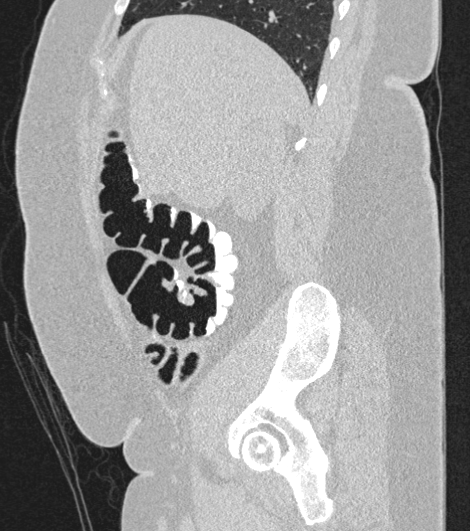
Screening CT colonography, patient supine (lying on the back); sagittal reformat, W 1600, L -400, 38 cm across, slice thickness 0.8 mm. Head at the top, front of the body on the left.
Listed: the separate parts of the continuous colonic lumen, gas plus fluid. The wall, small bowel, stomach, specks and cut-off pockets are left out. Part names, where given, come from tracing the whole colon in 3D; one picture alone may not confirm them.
Pixels: a box is [left, top, right, bottom], an outline [x, y, x, y, ...], a point [x, y].
The plane lies 8 cm right of the midline. Colon lumen: 2 pieces.
| Part | Place | Width | Content |
| --- | --- | --- | --- |
| colonic loop | outline [116, 142, 123, 143, 121, 151, 129, 154, 141, 186, 130, 201, 150, 201, 142, 210, 148, 223, 157, 205, 171, 205, 170, 228, 180, 212, 195, 212, 200, 222, 190, 235, 210, 222, 230, 237, 237, 263, 229, 272, 232, 301, 207, 335, 196, 335, 191, 320, 184, 338, 172, 336, 174, 321, 161, 334, 157, 312, 150, 327, 132, 310, 128, 296, 148, 266, 164, 262, 175, 269, 177, 276, 162, 276, 160, 285, 173, 292, 183, 282, 186, 293, 177, 289, 175, 296, 191, 307, 194, 294, 208, 292, 188, 278, 214, 283, 212, 272, 219, 270, 196, 272, 210, 262, 188, 264, 187, 258, 203, 249, 196, 244, 184, 254, 186, 239, 178, 257, 169, 258, 163, 254, 168, 237, 155, 253, 142, 247, 145, 233, 126, 247, 116, 242, 120, 231, 105, 232, 105, 219, 114, 212, 100, 207, 106, 186, 101, 174, 112, 153, 106, 146] | 2.7 cm | about 20% fluid, contrast-tagged, about 900 HU, fluid at [130, 165, 141, 192], [144, 200, 150, 208], [167, 209, 174, 216], [190, 212, 200, 229], [204, 222, 237, 335], [172, 269, 177, 278] and [176, 282, 186, 293] |
| colonic loop | outline [117, 251, 132, 251, 145, 258, 123, 293, 119, 292, 114, 284, 107, 264, 109, 257] | 2.4 cm | filled with gas |